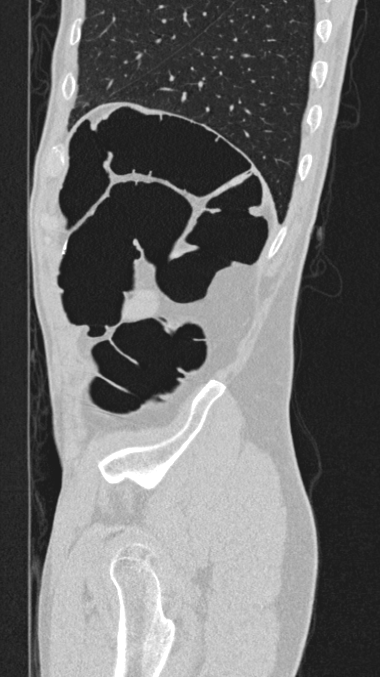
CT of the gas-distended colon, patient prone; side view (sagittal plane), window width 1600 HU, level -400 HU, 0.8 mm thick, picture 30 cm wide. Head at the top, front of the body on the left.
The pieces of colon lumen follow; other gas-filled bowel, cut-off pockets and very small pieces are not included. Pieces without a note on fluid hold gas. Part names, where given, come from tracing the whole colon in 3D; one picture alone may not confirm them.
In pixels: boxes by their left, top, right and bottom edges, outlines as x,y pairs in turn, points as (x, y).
The plane lies 10 cm right of the midline. Colon lumen: 3 pieces.
1. Loop of colon: outline (252,175,260,183,261,197,260,203,249,206,247,211,262,217,267,225,266,239,253,262,231,260,214,272,202,297,180,302,161,290,156,266,133,238,131,243,139,256,132,261,132,287,121,292,118,322,105,324,101,335,91,336,87,324,70,321,63,304,64,289,58,284,61,262,70,236,110,196,113,185,157,182,186,200,191,212,167,256,170,261,200,247,186,238,204,212,214,214,222,210,207,207,208,202); 5.4 cm wide; gas, with bright residue at its wall.
2. Loop of colon: outline (120,108,146,116,157,115,160,121,166,115,197,124,215,134,215,142,221,138,250,166,198,196,168,179,153,176,150,169,146,174,134,168,118,174,110,166,114,155,107,151,102,162,108,178,104,192,67,227,68,218,59,197,70,166,70,141,85,120,96,132,98,124); 4.9 cm wide.
3. Loop of colon: outline (147,319,158,322,169,335,186,324,200,328,204,337,192,340,204,342,204,360,188,371,176,367,183,375,175,378,178,383,170,391,153,394,134,410,121,413,103,409,90,393,96,377,121,391,131,392,99,371,92,349,107,340,138,366,136,359,121,350,112,337,122,324); 3.4 cm wide.